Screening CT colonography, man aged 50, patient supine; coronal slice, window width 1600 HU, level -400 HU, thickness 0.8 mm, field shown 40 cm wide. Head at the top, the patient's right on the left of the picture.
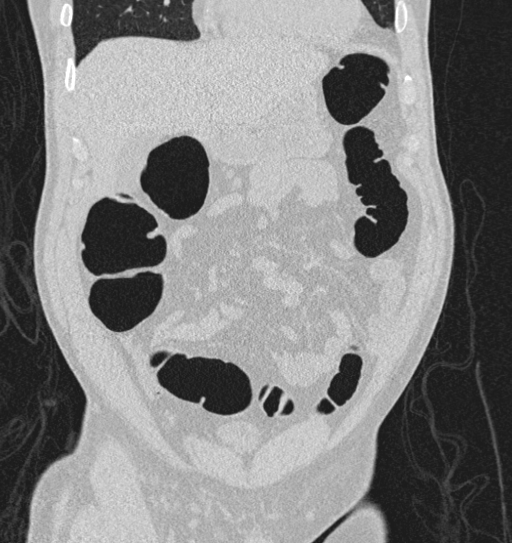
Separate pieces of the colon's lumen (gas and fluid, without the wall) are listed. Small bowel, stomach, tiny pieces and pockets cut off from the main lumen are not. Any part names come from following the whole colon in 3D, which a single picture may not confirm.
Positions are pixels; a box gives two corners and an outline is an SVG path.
Colon lumen: 11 pieces.
| Part | Side | Place | Width | Content |
| --- | --- | --- | --- | --- |
| upper cecum or lowest ascending colon | on the patient's right | x1=82 y1=198 x2=165 y2=275 | 4.8 cm | gas only |
| cecum | on the patient's right | x1=89 y1=272 x2=161 y2=331 | 3.9 cm | filled with gas |
| transverse colon near the right colic (hepatic) flexure | on the patient's right | x1=141 y1=136 x2=208 y2=218 | 5.0 cm | gas only |
| sigmoid colon | on the patient's right | x1=151 y1=352 x2=166 y2=365 | 0.7 cm | no fluid |
| sigmoid colon | near the midline | x1=158 y1=354 x2=251 y2=414 | 3.6 cm | gas-filled, no fluid |
| sigmoid colon | on the patient's left | outline M274 387L280 389L281 392L278 399L277 409L272 413V415H268L264 408V403Z | 1.1 cm | gas only |
| sigmoid colon | on the patient's left | x1=283 y1=401 x2=292 y2=413 | 0.6 cm | gas only |
| sigmoid colon | on the patient's left | x1=318 y1=399 x2=333 y2=413 | 0.9 cm | gas-filled, no fluid |
| transverse colon near the splenic flexure | on the patient's left | x1=323 y1=53 x2=388 y2=124 | 4.0 cm | no fluid |
| sigmoid colon | on the patient's left | outline M348 353L355 354L359 357L361 365L354 390L350 397L339 405L330 397L328 389L333 378L340 372L339 367L343 357Z | 1.9 cm | gas only |
| transverse colon | on the patient's left | outline M356 127L373 133L382 154L372 161L388 163L390 173L406 196L403 230L392 245L375 256L365 255L355 245L357 220L364 216L374 224L378 221L367 213L368 208L375 209L377 205L364 204L363 196L356 192L362 183L349 179L344 137Z | 2.8 cm | no fluid |